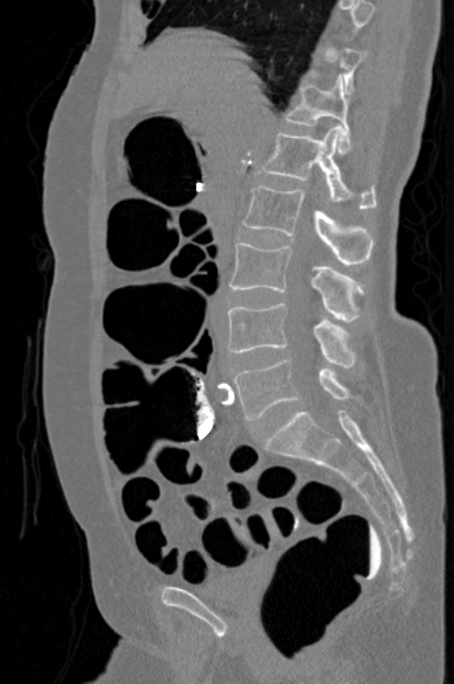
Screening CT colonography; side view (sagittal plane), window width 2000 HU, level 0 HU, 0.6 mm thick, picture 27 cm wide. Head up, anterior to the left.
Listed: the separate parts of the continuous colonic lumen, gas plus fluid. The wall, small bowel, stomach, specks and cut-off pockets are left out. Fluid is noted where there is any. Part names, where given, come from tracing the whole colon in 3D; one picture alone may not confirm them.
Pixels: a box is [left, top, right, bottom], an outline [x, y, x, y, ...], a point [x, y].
Position: supine (face up), as the fluid layers on the back side.
The plane lies 2 cm right of the midline. Colon lumen: 11 pieces.
1. Cecum: outline [119, 362, 138, 367, 149, 385, 173, 367, 200, 375, 203, 394, 214, 414, 206, 435, 196, 440, 157, 437, 141, 465, 129, 473, 120, 470, 106, 444, 105, 414, 108, 408, 133, 407, 141, 401, 105, 402, 103, 373, 119, 369]; 3.7 cm wide; 10% of it is fluid, tagged bright, near 880 HU, up to 15 mm deep, fluid at [189, 373, 214, 439].
2. Transverse colon: [104, 284, 205, 364]; 4.3 cm wide.
3. Transverse colon: [107, 199, 178, 269]; 3.5 cm wide.
4. Transverse colon near the right colic (hepatic) flexure: [125, 117, 200, 205]; 3.8 cm wide.
5. Sigmoid colon: outline [218, 519, 226, 522, 232, 536, 245, 550, 244, 559, 235, 566, 228, 566, 214, 559, 205, 548, 202, 537, 204, 530, 210, 523]; 1.8 cm wide.
6. Sigmoid colon: [230, 446, 257, 471]; 1.2 cm wide.
7. Sigmoid colon: [248, 516, 268, 548]; 0.8 cm wide.
8. Sigmoid colon: [258, 467, 294, 497]; 1.7 cm wide.
9. Rectum near the sigmoid colon: outline [353, 515, 372, 524, 379, 539, 381, 560, 375, 577, 354, 572, 352, 578, 359, 586, 354, 600, 324, 625, 316, 641, 286, 656, 271, 639, 262, 619, 265, 594, 278, 562, 305, 539, 316, 538, 324, 543, 331, 524]; 4.5 cm wide; fluid fills about 5%, contrast-tagged, about 910 HU, up to 9 mm deep, fluid at [367, 524, 381, 578].
10. Sigmoid colon: [273, 508, 293, 536]; 0.9 cm wide.
11. Rectosigmoid region: [297, 482, 340, 523]; 2.1 cm wide.